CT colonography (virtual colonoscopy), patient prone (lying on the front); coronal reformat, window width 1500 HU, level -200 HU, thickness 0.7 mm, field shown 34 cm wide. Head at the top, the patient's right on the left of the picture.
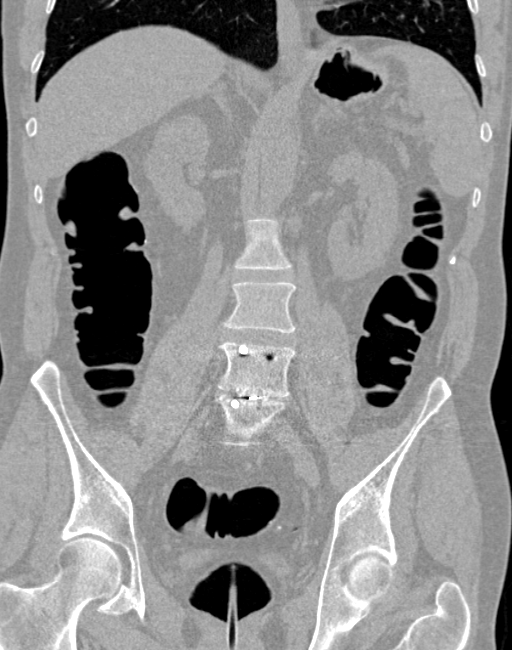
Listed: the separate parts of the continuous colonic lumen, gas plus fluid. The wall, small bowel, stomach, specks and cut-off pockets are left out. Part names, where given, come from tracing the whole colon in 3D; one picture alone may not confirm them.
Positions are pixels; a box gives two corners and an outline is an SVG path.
Colon lumen: 14 pieces.
1. Right colic (hepatic) flexure running into the ascending colon, on the patient's right: x1=58 y1=153 x2=151 y2=365; 4.4 cm wide; gas only.
2. Ascending colon, on the patient's right: x1=85 y1=369 x2=133 y2=389; 1.3 cm wide; gas only.
3. Ascending colon, on the patient's right: x1=99 y1=392 x2=124 y2=406; 0.8 cm wide; gas only.
4. Sigmoid colon, on the patient's right: x1=167 y1=477 x2=205 y2=529; 2.2 cm wide; filled with gas.
5. Rectum: outline M222 566H229L228 570L230 571L225 621L209 611L197 608L191 603L193 594L199 584Z; 2.1 cm wide; filled with gas.
6. Sigmoid colon near the rectum, near the midline: x1=206 y1=487 x2=278 y2=536; 2.7 cm wide; gas-filled, no fluid.
7. Rectum, near the midline: x1=236 y1=565 x2=269 y2=619; 2.0 cm wide; gas-filled, no fluid.
8. Descending colon near the sigmoid colon, on the patient's left: outline M394 276L401 277L416 298L434 303V312L422 332L414 319L403 321L390 312L382 313L383 319L394 327L411 330L419 342L415 350L406 349L413 355L412 360L397 355L388 358L394 366L410 367L400 389L383 383L363 387L356 360L361 337L371 336L364 328L365 318L379 289Z; 2.2 cm wide; gas only.
9. Sigmoid-descending junction, on the patient's left: x1=367 y1=392 x2=397 y2=406; 1.0 cm wide; no fluid.
10. Descending colon, on the patient's left: x1=403 y1=237 x2=437 y2=269; 1.9 cm wide; filled with gas.
11. Descending colon, on the patient's left: x1=409 y1=273 x2=435 y2=298; 0.8 cm wide; gas only.
12. Descending colon, on the patient's left: x1=414 y1=214 x2=440 y2=225; 0.6 cm wide; gas only.
13. Descending colon, on the patient's left: x1=415 y1=193 x2=439 y2=212; 0.8 cm wide; gas-filled, no fluid.
14. Descending colon, on the patient's left: x1=423 y1=226 x2=441 y2=237; 0.7 cm wide; gas only.